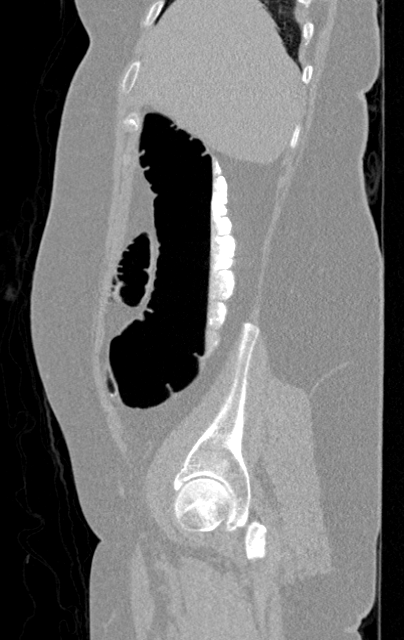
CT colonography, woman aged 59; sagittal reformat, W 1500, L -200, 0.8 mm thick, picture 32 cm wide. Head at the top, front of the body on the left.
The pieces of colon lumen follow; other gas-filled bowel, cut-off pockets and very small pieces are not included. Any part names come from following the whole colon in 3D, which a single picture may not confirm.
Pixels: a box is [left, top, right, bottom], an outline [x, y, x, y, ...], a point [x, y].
The fluid lies against the back wall of the bowel, so the patient is supine (lying on the back).
The plane lies 10 cm right of the midline. The open lumen of the colon shows in one place.
1. Ascending colon near the hepatic flexure: outline [147, 114, 171, 121, 169, 126, 184, 131, 190, 141, 198, 139, 204, 147, 200, 156, 208, 155, 217, 161, 227, 184, 225, 215, 231, 224, 235, 247, 229, 267, 234, 288, 224, 302, 224, 321, 216, 330, 218, 343, 210, 352, 192, 353, 197, 373, 190, 382, 176, 391, 167, 382, 164, 386, 168, 396, 156, 405, 141, 408, 126, 405, 121, 397, 111, 366, 110, 345, 134, 321, 144, 321, 144, 311, 154, 311, 147, 305, 155, 289, 161, 243, 154, 216, 158, 194, 144, 173, 150, 166, 140, 163, 146, 152, 140, 151, 140, 142]; 5.8 cm wide; 15% of it is fluid, contrast-tagged, about 740 HU, up to 25 mm deep, fluid at [204, 158, 235, 352].